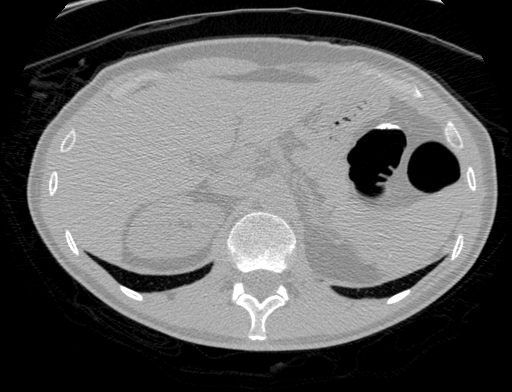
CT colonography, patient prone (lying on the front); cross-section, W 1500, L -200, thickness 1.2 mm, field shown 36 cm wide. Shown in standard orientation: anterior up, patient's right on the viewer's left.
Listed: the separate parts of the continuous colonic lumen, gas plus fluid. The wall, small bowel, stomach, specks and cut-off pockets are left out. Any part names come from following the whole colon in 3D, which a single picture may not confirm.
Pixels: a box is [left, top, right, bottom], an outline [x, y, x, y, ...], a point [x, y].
Height: about 12 cm above the iliac crests. 2 separate pieces of colon lumen.
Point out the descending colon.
On the patient's left, outline [386, 123, 398, 127, 405, 137, 405, 145, 397, 165, 387, 166, 391, 173, 377, 174, 385, 179, 374, 183, 380, 187, 380, 192, 369, 195, 360, 191, 350, 178, 351, 165, 347, 157, 364, 135], 2.7 cm wide, about 5% fluid, tagged bright, near 870 HU, up to 5 mm deep, fluid at [376, 123, 398, 129].
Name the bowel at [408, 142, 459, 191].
Transverse colon near the left colic (splenic) flexure, 3.2 cm wide, no fluid.